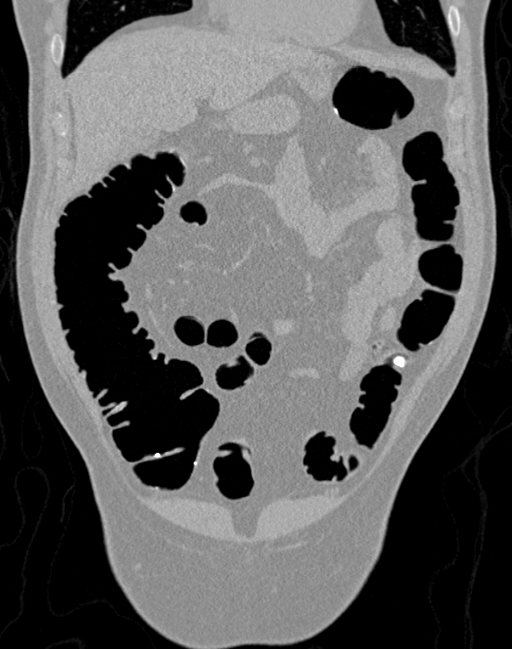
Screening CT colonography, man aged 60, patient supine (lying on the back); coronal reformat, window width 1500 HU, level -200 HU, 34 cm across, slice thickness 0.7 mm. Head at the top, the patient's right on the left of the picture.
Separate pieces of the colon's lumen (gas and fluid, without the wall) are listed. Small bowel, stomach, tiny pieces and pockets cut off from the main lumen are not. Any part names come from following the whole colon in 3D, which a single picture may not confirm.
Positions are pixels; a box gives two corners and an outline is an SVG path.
The open lumen of the colon shows in 8 places.
1. Colonic loop, on the patient's right: outline M162 153L178 159L181 183L164 175L169 196L153 190L163 201L156 203L160 219L148 229L135 225L144 240L136 249L126 248L128 264L117 268L108 262L113 271L106 275L122 283L127 298L120 305L136 315L131 333L142 328L153 343L150 358L162 354L164 365L178 360L197 368L201 383L178 399L202 389L218 403L189 477L172 489L144 483L134 468L185 447L134 461L122 454L113 430L130 421L112 426L107 418L129 401L101 405L108 388L94 396L67 341L70 329L62 325L64 305L58 302L55 276L56 230L68 204L91 198L97 184L106 188L105 177L114 181L110 173L118 165L130 170L137 156L155 159Z; 4.4 cm wide; gas, with bright residue at its wall.
2. Colonic loop, near the midline: x1=214 y1=444 x2=252 y2=499; 2.2 cm wide; no fluid.
3. Colonic loop, on the patient's left: outline M323 431L324 438L330 436L334 440L331 446L332 452L329 456L330 460L338 463L341 458V463L346 472L341 479H338L336 474L330 479H316L308 472L309 465L304 463L307 452L306 445L310 439Z; 1.7 cm wide; gas only.
4. Colonic loop, on the patient's left: x1=333 y1=67 x2=413 y2=128; 3.5 cm wide; no fluid.
5. Colonic loop, on the patient's left: outline M384 365L399 374L400 382L393 384L396 395L389 403L390 409L384 426L371 446H368L359 443L350 423L356 408L363 410L365 407L360 401V397L367 393L361 388L363 378L372 368Z; 2.0 cm wide; gas-filled, no fluid.
6. Colonic loop, on the patient's left: outline M425 290L451 297L452 310L437 336L426 343L418 342V348L412 350L400 341L398 332L407 307L415 300L421 301Z; 2.7 cm wide; gas only.
7. Colonic loop, on the patient's left: x1=403 y1=132 x2=458 y2=240; 2.6 cm wide; no fluid.
8. Colonic loop, on the patient's left: x1=419 y1=244 x2=461 y2=289; 2.5 cm wide; no fluid.